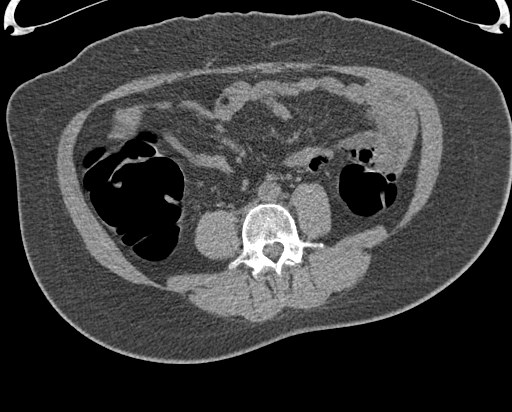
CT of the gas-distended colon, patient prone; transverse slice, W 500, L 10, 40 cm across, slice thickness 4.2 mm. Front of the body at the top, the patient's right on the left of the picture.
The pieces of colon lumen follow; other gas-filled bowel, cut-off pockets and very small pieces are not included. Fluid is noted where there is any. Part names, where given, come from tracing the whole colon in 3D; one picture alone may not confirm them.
In pixels: boxes by their left, top, right and bottom edges, outlines as x,y pairs in turn, points as (x, y).
Height: about 2 cm above the top of the iliac crests. Colon lumen: 6 pieces.
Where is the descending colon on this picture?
On the patient's left, (l=340, t=166, r=384, b=213), 2.2 cm wide; on the patient's left, (l=386, t=186, r=393, b=203), 0.6 cm wide.
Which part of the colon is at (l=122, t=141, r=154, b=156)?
Cecum, 1.1 cm wide.
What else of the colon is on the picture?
Cecum, on the patient's right, outline (109,158,113,158,116,160,108,176,105,180,88,187,85,182,86,174,100,162), 1.3 cm wide.
Cecum near the ascending colon, on the patient's right, outline (156,158,170,160,181,174,181,193,161,193,167,204,177,208,178,216,127,243,123,238,131,230,119,233,124,226,106,221,91,194,107,185,114,192,119,191,125,181,121,177,113,179,115,174,125,166), 3.8 cm wide.
Cecum-ascending junction, on the patient's right, outline (172,228,177,228,176,239,173,246,166,254,158,257,147,257,138,253,135,249,135,247,141,243), 1.6 cm wide.